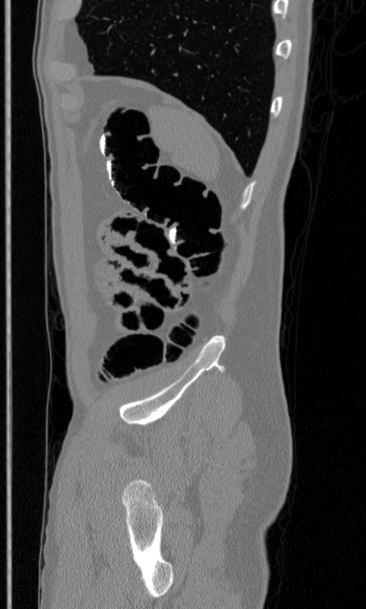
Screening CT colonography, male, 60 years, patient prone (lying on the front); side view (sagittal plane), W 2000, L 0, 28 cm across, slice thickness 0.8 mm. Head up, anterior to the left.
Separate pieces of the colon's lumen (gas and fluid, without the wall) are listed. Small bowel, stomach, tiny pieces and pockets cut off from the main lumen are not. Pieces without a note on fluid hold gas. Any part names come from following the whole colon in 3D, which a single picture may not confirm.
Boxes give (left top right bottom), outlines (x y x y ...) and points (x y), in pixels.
The plane lies 10 cm left of the midline. 4 separate pieces of colon lumen.
1. Colon: outline (118 109 146 118 148 132 135 138 151 139 158 150 155 162 140 166 155 166 153 180 161 166 172 167 179 174 174 187 187 177 204 185 204 198 209 191 217 198 219 226 207 229 222 240 213 272 196 275 200 268 190 261 211 251 184 256 175 248 186 241 176 235 173 244 169 238 177 221 167 226 168 216 163 222 148 217 148 206 140 210 111 184 106 162 116 157 108 147 107 154 100 151 100 138 111 136 105 128); 3.0 cm wide; fluid fills about 5%, tagged bright, near 810 HU, up to 8 mm deep, fluid at (100 134 107 153), (106 159 115 184) and (169 226 177 244).
2. Colon: (103 334 162 376); 2.4 cm wide.
3. Colon: (166 345 181 360); 0.9 cm wide.
4. Colon: outline (181 324 183 324 185 327 193 332 192 334 189 332 187 333 191 340 186 345 182 345 174 341 171 339 170 336 173 329 176 327 182 330 185 329); 1.1 cm wide.